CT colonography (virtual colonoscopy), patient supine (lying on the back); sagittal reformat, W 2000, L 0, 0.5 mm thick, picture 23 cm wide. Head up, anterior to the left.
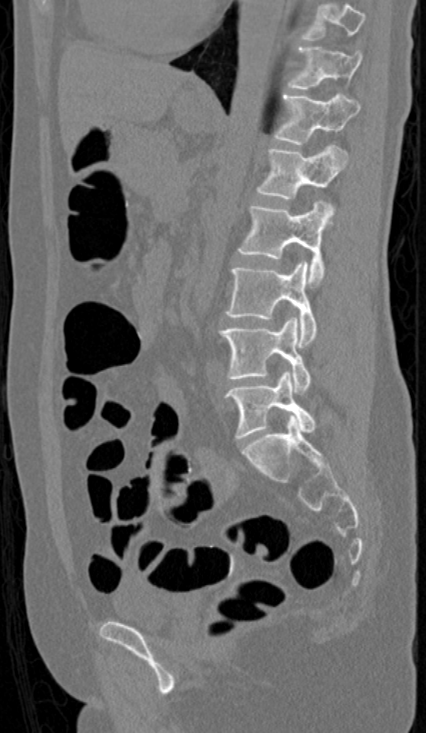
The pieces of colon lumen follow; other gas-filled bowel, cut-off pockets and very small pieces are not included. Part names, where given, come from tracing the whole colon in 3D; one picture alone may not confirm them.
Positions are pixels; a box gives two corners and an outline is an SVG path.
The plane lies 1 cm left of the midline. 9 separate pieces of colon lumen.
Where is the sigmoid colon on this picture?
x1=139 y1=541 x2=162 y2=568, 0.8 cm wide, gas-filled, no fluid; x1=149 y1=547 x2=228 y2=590, 1.8 cm wide, gas-filled; some tagged residue lies along the wall; sigmoid colon near the descending colon, x1=166 y1=456 x2=186 y2=482, 1.0 cm wide, gas only; x1=241 y1=516 x2=288 y2=559, 1.5 cm wide, gas only.
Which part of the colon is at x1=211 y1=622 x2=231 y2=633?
Rectum, 0.5 cm wide, gas only.
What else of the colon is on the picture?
Transverse colon, x1=64 y1=303 x2=139 y2=374, 3.4 cm wide, filled with gas.
Transverse colon near the hepatic flexure, x1=68 y1=171 x2=126 y2=261, 2.8 cm wide, filled with gas.
Rectum, outline M254 581L267 582L278 588L283 594V599L276 605H269L258 600L254 602L255 608L264 613L259 618L232 619L220 611L219 606L222 603L239 598L240 588Z, 1.2 cm wide, gas only.
Upper rectum or lowest sigmoid colon, x1=291 y1=541 x2=336 y2=587, 2.1 cm wide, a trace of fluid.